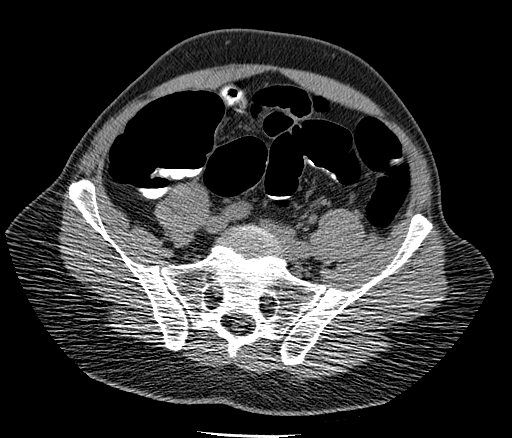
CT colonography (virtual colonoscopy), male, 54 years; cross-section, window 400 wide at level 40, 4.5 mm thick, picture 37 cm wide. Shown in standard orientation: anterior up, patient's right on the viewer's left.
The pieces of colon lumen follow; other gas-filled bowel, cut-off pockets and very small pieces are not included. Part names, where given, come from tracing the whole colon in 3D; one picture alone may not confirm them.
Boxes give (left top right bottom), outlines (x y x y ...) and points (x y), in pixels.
Position: supine (face up), as the fluid layers on the posterior side.
The slice lies about 5 cm below the top of the iliac crests. 6 separate pieces of colon lumen.
Cecum, on the patient's right, at outline (183 92 211 93 218 97 223 111 200 169 192 175 174 177 155 165 144 176 162 179 166 189 150 197 130 180 124 163 111 159 110 152 139 112 159 99): 5.2 cm wide, fluid fills about 5%, tagged bright, near 1320 HU, up to 8 mm deep, fluid at (160 167 200 177) and (140 186 166 197). Cecum, on the patient's right, at (111 168 127 181): 0.6 cm wide, gas-filled, no fluid. Sigmoid colon, near the midline, at (205 137 265 194): 3.4 cm wide, filled with gas. Sigmoid colon, on the patient's left, at outline (307 121 327 122 349 133 350 144 343 161 353 154 357 176 342 181 335 171 315 164 303 152 300 172 293 177 296 181 294 190 286 195 268 193 266 175 273 145 285 134 293 138 296 126 302 133): 3.0 cm wide, gas-filled; some tagged residue lies along the wall. Sigmoid colon, on the patient's left, at (357 118 400 167): 2.5 cm wide, gas-filled, no fluid. Sigmoid-descending junction, on the patient's left, at outline (395 171 403 172 407 177 405 192 401 200 394 206 395 210 388 220 383 224 375 223 370 219 368 207 372 202 376 201 373 197 374 194 381 193 378 188 382 178 394 179 396 177 390 173): 1.7 cm wide, gas only.